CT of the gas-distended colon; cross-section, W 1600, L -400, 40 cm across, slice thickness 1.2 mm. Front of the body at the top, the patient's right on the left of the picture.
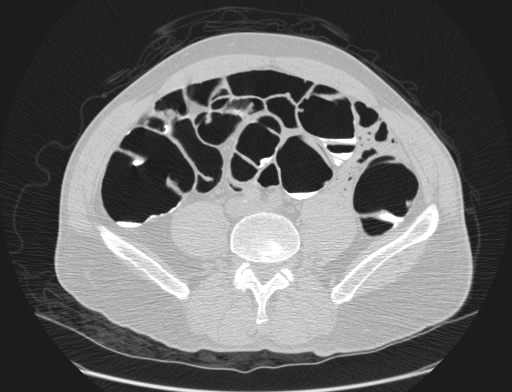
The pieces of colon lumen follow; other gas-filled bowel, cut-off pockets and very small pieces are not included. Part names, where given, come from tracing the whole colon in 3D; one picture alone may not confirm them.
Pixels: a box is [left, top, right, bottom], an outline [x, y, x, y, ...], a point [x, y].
Position: supine (lying on the back), as the fluid layers on the posterior side.
Level: about 2 cm below the top of the iliac crests. The open lumen of the colon shows in 11 places.
| Part | Side | Place | Width | Content |
| --- | --- | --- | --- | --- |
| ascending colon near the cecum | on the patient's right | outline [140, 127, 175, 145, 193, 172, 193, 182, 184, 191, 168, 174, 164, 184, 179, 196, 175, 205, 165, 212, 149, 214, 139, 225, 123, 226, 104, 205, 103, 179, 115, 152, 128, 156, 135, 167, 146, 161, 145, 156, 121, 147, 124, 138] | 4.4 cm | a little fluid, tagged (800 HU), up to 5 mm deep, fluid at [117, 220, 140, 226] |
| upper cecum or lowest ascending colon | on the patient's right | [149, 119, 162, 130] | 0.7 cm | gas only |
| sigmoid colon | near the midline | outline [234, 154, 236, 154, 256, 170, 250, 178, 246, 180, 239, 180, 234, 177, 231, 168, 231, 162, 232, 158, 234, 157] | 1.5 cm | filled with gas |
| sigmoid colon | near the midline | outline [262, 117, 271, 117, 275, 120, 279, 126, 279, 132, 269, 126, 264, 126, 270, 133, 278, 137, 278, 141, 273, 152, 269, 156, 261, 157, 258, 160, 259, 164, 257, 164, 250, 157, 240, 152, 237, 149, 237, 144, 246, 127, 250, 124, 258, 123] | 2.6 cm | gas-filled; some tagged residue lies along the wall |
| sigmoid colon | on the patient's left | [277, 136, 331, 192] | 3.4 cm | gas only |
| sigmoid colon | on the patient's left | [288, 192, 316, 199] | 0.5 cm | filled with fluid, contrast-tagged, about 1180 HU |
| sigmoid colon | on the patient's left | [298, 96, 355, 142] | 3.0 cm | about 5% fluid, contrast-tagged, about 890 HU, up to 5 mm deep, fluid at [333, 137, 355, 142] |
| sigmoid colon | on the patient's left | [314, 85, 335, 93] | 0.6 cm | gas-filled, no fluid |
| sigmoid colon | on the patient's left | [328, 145, 353, 161] | 1.1 cm | 45% of it is fluid, tagged (980 HU), up to 9 mm deep, fluid at [332, 151, 352, 161] |
| sigmoid-descending junction | on the patient's left | [354, 157, 417, 221] | 3.5 cm | a little fluid, tagged (800 HU), up to 8 mm deep, fluid at [386, 212, 401, 221] |
| descending colon | on the patient's left | [362, 218, 392, 234] | 1.2 cm | gas-filled; some tagged residue lies along the wall |